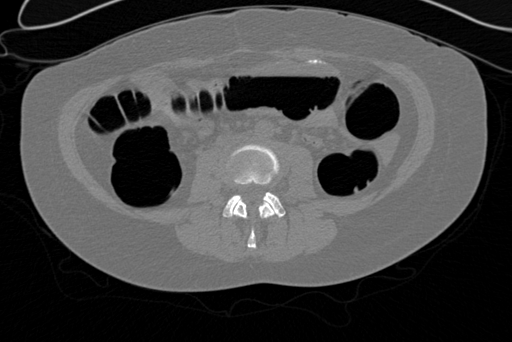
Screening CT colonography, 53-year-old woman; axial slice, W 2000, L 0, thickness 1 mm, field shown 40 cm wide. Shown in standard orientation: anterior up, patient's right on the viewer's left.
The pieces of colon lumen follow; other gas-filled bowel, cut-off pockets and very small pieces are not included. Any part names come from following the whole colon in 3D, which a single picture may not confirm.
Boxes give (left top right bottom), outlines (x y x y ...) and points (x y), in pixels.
The fluid lies against the front wall of the bowel, so the patient is prone (lying on the front).
Height: about 2 cm above the top of the iliac crests. The open lumen of the colon shows in 7 places.
1. Transverse colon near the hepatic flexure, on the patient's right: (91 97 123 130); 1.9 cm wide; filled with gas.
2. Ascending colon near the cecum, on the patient's right: (111 127 181 206); 4.8 cm wide; no fluid.
3. Transverse colon, on the patient's right: outline (124 91 130 91 133 101 136 104 136 93 138 92 142 95 144 99 147 99 149 102 148 112 144 115 139 114 137 118 134 120 129 119 118 97 119 94); 1.2 cm wide; no fluid.
4. Transverse colon, on the patient's right: (200 92 212 110); 0.8 cm wide; gas only.
5. Transverse colon, on the patient's left: (224 57 338 119); 4.0 cm wide; 30% of it is fluid, not tagged, about 20 HU, up to 17 mm deep, fluid at (231 57 338 78).
6. Descending colon, on the patient's left: (318 150 377 195); 3.1 cm wide; gas-filled, no fluid.
7. Transverse colon, on the patient's left: (346 84 398 139); 3.5 cm wide; gas only.
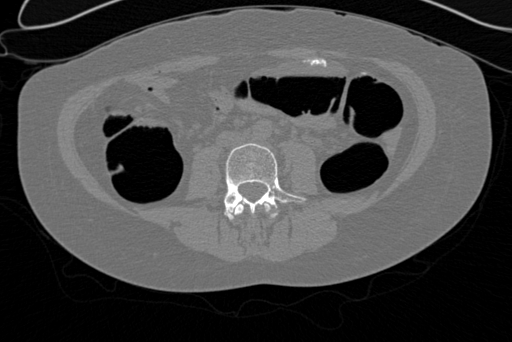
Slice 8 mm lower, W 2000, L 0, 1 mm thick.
Colon lumen: 5 pieces.
1. Cecum, on the patient's right: outline (128 116 132 119 125 126 109 136 105 134 103 128 106 120 109 117 125 118); 1.2 cm wide; gas-filled, no fluid.
2. Ascending colon near the cecum, on the patient's right: (106 127 182 202); 4.5 cm wide; filled with gas.
3. Transverse colon, on the patient's left: (237 58 347 115); 3.9 cm wide; 30% of it is fluid, not tagged, about 30 HU, up to 20 mm deep, fluid at (251 58 347 82).
4. Descending colon, on the patient's left: (320 143 387 192); 3.2 cm wide; no fluid.
5. Transverse colon, on the patient's left: (344 73 402 136); 3.6 cm wide; filled with gas.
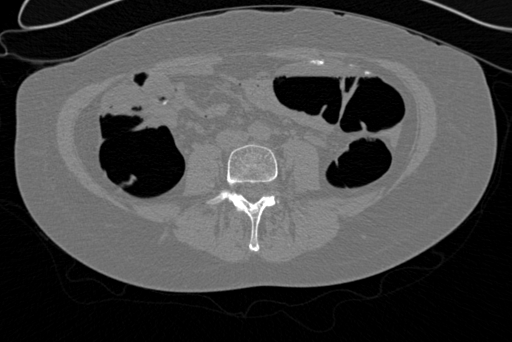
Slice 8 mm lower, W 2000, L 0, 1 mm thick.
4 separate pieces of colon lumen.
1. Stretch from the ascending colon to the cecum, on the patient's right: outline (126 84 136 89 137 103 132 105 141 119 129 130 165 126 184 162 178 181 156 195 130 193 123 188 137 180 133 173 116 183 101 166 100 149 106 140 100 122 100 117 105 117 101 114 103 104 116 88); 4.0 cm wide; 15% of it is fluid, untagged (20 HU), up to 26 mm deep, fluid at (101 84 138 116).
2. Transverse colon, on the patient's left: (274 55 342 123); 3.7 cm wide; 30% of it is fluid, not tagged, about 20 HU, up to 19 mm deep, fluid at (280 55 342 78).
3. Descending colon, on the patient's left: (326 138 391 187); 3.1 cm wide; gas only.
4. Transverse colon, on the patient's left: outline (348 64 355 65 357 72 371 72 374 78 380 79 399 94 404 110 397 122 371 131 367 129 366 123 360 120 360 129 342 129 340 121 359 86 360 78 355 75 348 90 345 90 346 78 349 77); 3.5 cm wide; about 10% fluid, up to 12 mm deep, fluid at (348 64 373 78).